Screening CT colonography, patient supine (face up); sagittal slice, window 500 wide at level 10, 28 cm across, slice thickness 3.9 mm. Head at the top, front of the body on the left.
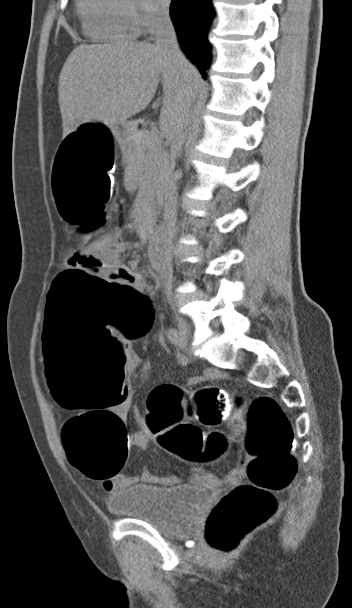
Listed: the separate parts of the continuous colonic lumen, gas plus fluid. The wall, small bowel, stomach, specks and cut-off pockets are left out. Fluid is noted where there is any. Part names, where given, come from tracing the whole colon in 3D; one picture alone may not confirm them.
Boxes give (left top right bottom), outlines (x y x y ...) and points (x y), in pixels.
The plane lies 2 cm right of the midline. The open lumen of the colon shows in 8 places.
1. Cecum near the ascending colon: (43 270 152 407); 6.0 cm wide.
2. Transverse colon running into the hepatic flexure: (52 124 113 227); 4.3 cm wide; under 5% fluid, tagged bright, near 810 HU, up to 5 mm deep, fluid at (107 175 113 184).
3. Transverse colon: (63 411 130 476); 4.8 cm wide; a little fluid, up to 4 mm deep, fluid at (126 438 130 446).
4. Sigmoid colon: (147 385 181 431); 2.3 cm wide.
5. Sigmoid colon: outline (182 425 198 429 200 437 199 453 201 455 205 453 208 439 212 434 216 434 222 438 224 441 222 449 210 458 189 459 166 447 159 441 160 437); 2.3 cm wide.
6. Sigmoid colon: outline (211 389 216 389 216 393 214 395 213 400 213 408 218 411 218 414 220 414 222 411 227 411 227 415 223 420 219 420 215 423 206 423 201 420 199 415 203 399 199 395 199 393); 1.3 cm wide; fluid fills about 10%, tagged (280 HU), up to 7 mm deep, fluid at (219 411 227 420).
7. Rectum: outline (242 487 268 493 274 502 273 509 264 519 244 532 234 545 226 549 220 548 208 538 209 519 225 497); 3.1 cm wide.
8. Sigmoid colon near the rectum: (247 398 295 488); 3.1 cm wide; gas, with bright residue at its wall.